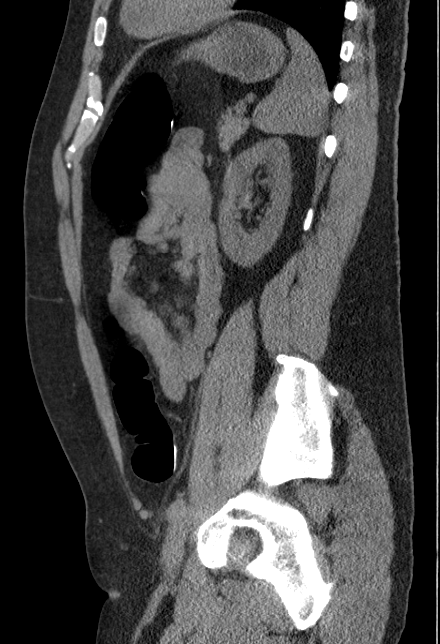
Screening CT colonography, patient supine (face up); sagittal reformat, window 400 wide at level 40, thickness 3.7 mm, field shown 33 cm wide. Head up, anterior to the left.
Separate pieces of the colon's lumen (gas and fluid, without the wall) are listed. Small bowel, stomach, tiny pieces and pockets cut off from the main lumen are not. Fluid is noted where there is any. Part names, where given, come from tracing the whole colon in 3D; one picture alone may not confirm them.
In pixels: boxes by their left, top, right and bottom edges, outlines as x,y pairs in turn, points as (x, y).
The plane lies 7 cm left of the midline. The open lumen of the colon shows in 4 places.
Transverse colon near the splenic flexure at outline (147,78,158,80,167,96,170,119,166,137,153,157,124,177,108,196,103,196,95,181,101,148,119,109): 4.0 cm wide. Junction of the sigmoid and descending colon at outline (125,350,134,351,143,361,145,371,140,379,148,383,151,401,169,437,141,440,139,436,148,431,142,429,133,432,123,421,115,399,114,390,119,383,112,376,112,366): 2.7 cm wide. Descending colon at (l=122, t=181, r=141, b=212): 1.4 cm wide. Sigmoid colon near the descending colon at (l=133, t=441, r=173, b=480): 2.0 cm wide.